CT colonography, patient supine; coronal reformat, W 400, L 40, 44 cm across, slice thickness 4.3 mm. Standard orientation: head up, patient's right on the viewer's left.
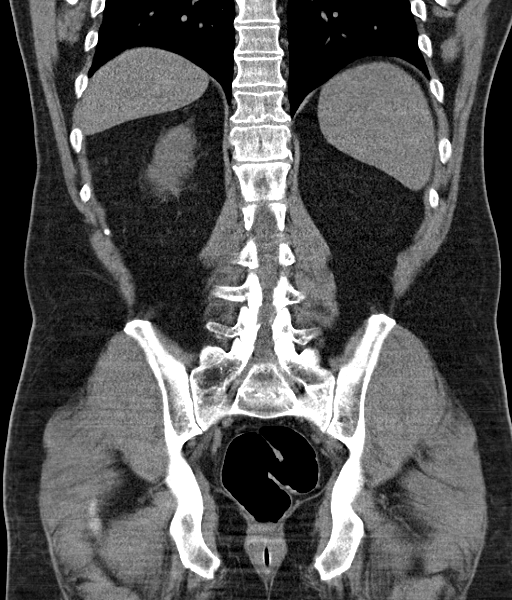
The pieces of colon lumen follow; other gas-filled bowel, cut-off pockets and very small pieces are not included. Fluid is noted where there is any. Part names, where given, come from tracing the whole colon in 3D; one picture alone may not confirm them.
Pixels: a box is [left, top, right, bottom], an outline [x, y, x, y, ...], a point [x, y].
Colon lumen: one piece.
1. Rectum near the sigmoid colon, near the midline: [223, 428, 316, 520]; 3.7 cm wide.